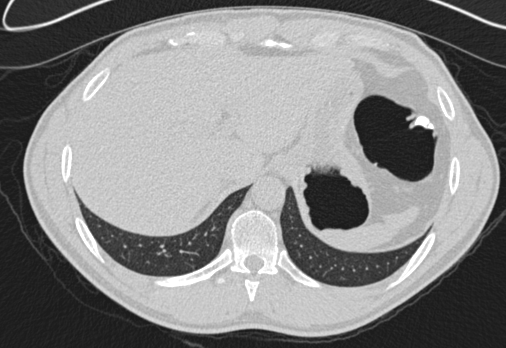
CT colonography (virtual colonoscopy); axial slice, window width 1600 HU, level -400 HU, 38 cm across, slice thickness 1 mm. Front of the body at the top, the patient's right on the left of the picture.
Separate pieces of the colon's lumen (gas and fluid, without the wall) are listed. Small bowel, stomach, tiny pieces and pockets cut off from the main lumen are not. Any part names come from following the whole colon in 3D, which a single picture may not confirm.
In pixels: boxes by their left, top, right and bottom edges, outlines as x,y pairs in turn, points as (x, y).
Position: prone (lying on the front), as the fluid layers on the front side.
Height: about 20 cm above the top of the iliac crests. The open lumen of the colon shows in one place.
1. Left colic (splenic) flexure, on the patient's left: (l=354, t=96, r=435, b=180); 3.7 cm wide; about 5% fluid, tagged (990 HU), up to 10 mm deep, fluid at (l=414, t=116, r=433, b=129).